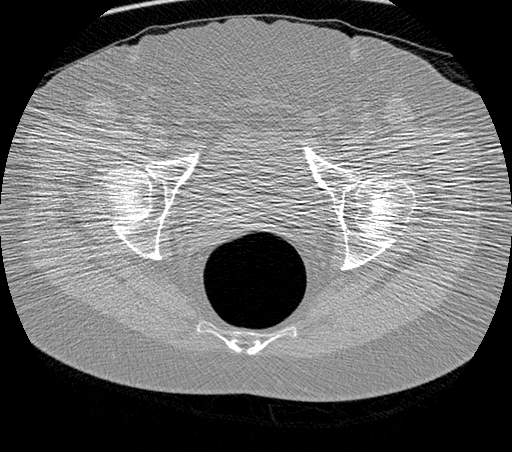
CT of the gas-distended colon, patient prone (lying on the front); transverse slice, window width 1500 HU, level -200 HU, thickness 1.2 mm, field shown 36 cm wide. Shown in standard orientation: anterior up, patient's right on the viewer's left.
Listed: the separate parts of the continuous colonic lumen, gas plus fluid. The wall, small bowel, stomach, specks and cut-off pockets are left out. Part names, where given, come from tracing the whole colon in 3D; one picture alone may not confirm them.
Boxes give (left top right bottom), outlines (x y x y ...) and points (x y), in pixels.
Height: about 13 cm below the iliac crests. Colon lumen: one piece.
Rectum, across the midline, at (204 232 305 328): 6.5 cm wide, gas-filled; some tagged residue lies along the wall.